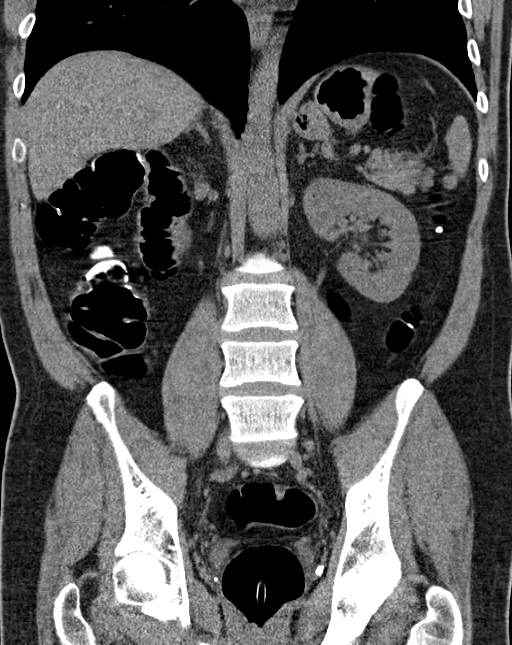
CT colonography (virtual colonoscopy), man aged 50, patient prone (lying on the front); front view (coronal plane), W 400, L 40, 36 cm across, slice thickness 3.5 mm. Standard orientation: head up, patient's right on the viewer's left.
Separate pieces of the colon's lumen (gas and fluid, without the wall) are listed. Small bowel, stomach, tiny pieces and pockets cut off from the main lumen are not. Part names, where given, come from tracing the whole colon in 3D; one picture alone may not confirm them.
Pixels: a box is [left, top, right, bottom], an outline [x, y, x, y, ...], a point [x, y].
The open lumen of the colon shows in 10 places.
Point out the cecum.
Cecum near the ascending colon, on the patient's right, outline [72, 327, 78, 328, 87, 333, 91, 337, 101, 341, 102, 343, 109, 343, 114, 345, 119, 350, 107, 355, 100, 355, 89, 344, 82, 344, 79, 339, 76, 338, 73, 334], 0.9 cm wide, gas-filled, no fluid; on the patient's right, [108, 359, 139, 373], 0.9 cm wide, no fluid.
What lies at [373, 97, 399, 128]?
Descending colon near the left colic (splenic) flexure, 1.6 cm wide, filled with gas.
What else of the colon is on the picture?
Transverse colon running into the hepatic flexure, on the patient's right, outline [118, 152, 130, 155, 143, 171, 124, 211, 109, 215, 108, 205, 100, 203, 97, 207, 102, 215, 94, 208, 91, 210, 96, 219, 82, 214, 78, 221, 91, 224, 92, 229, 78, 233, 79, 238, 86, 239, 80, 248, 45, 238, 37, 224, 39, 210, 49, 206, 62, 218, 62, 209, 50, 200, 52, 195, 63, 191, 68, 181, 81, 192, 83, 186, 75, 176, 85, 169, 93, 176, 96, 164, 104, 156], 3.0 cm wide, gas, with bright residue at its wall.
Upper cecum or lowest ascending colon, on the patient's right, outline [110, 289, 128, 292, 139, 301, 144, 310, 145, 315, 125, 314, 119, 317, 121, 324, 143, 327, 143, 336, 140, 343, 135, 346, 127, 346, 118, 338, 104, 334, 92, 326, 86, 326, 72, 316, 73, 312, 92, 312, 89, 305, 75, 303, 78, 297, 92, 291], 2.2 cm wide, no fluid.
Ascending colon near the cecum, on the patient's right, outline [109, 261, 117, 261, 123, 264, 123, 271, 126, 277, 126, 281, 123, 284, 128, 286, 128, 288, 119, 284, 83, 282, 86, 276, 91, 272, 95, 272, 109, 266, 108, 263, 100, 262], 1.4 cm wide, both gas and fluid.
Rectum, near the midline, [223, 547, 302, 624], 4.4 cm wide, a trace of fluid.
Sigmoid colon near the rectum, near the midline, outline [249, 484, 271, 485, 273, 500, 279, 509, 284, 506, 287, 492, 300, 492, 310, 500, 313, 512, 308, 519, 294, 526, 277, 520, 253, 518, 243, 512, 242, 508, 236, 508, 232, 501, 236, 494, 243, 505, 245, 497, 242, 489], 2.1 cm wide, gas only.
Descending colon running into the left colic (splenic) flexure, on the patient's left, [376, 79, 394, 92], 0.9 cm wide, gas-filled, no fluid.
Descending colon, on the patient's left, [390, 323, 409, 347], 1.1 cm wide, gas only.